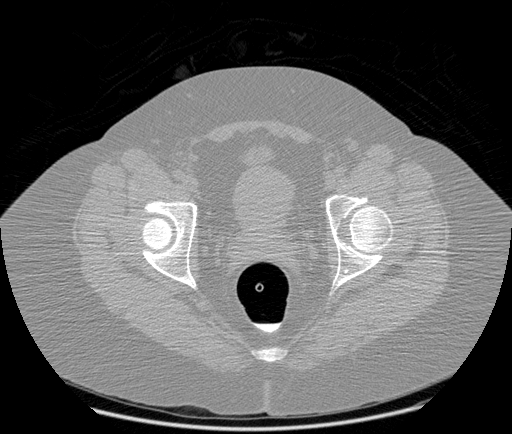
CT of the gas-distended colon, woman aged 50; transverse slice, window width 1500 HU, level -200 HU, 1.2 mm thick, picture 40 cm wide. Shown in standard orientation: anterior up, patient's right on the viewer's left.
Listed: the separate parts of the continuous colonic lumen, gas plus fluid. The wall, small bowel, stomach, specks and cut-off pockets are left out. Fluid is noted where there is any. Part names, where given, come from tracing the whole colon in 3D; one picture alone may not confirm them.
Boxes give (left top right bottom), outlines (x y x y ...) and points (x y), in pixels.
Patient supine (face up): fluid settles along the back wall.
Height: about 12 cm below the iliac crests. Colon lumen: one piece.
1. Rectum, near the midline: (237 263 287 331); 3.8 cm wide; fluid fills about 10%, contrast-tagged, about 750 HU, up to 9 mm deep, fluid at (253 321 280 331).